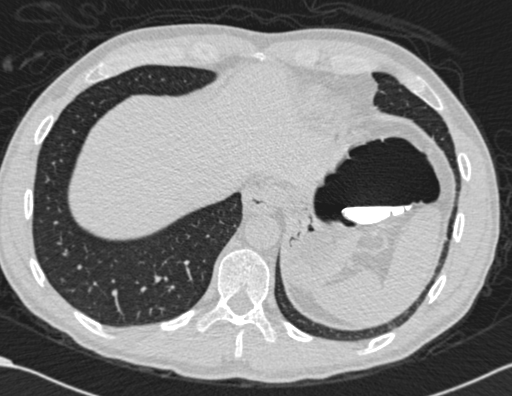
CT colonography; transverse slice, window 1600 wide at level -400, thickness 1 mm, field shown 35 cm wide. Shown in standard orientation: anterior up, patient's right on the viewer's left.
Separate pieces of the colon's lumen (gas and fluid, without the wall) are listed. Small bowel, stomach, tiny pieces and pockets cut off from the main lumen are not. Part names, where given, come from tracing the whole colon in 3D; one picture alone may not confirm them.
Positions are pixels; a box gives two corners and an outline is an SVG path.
Patient supine (lying on the back): fluid settles along the back wall.
Level: about 18 cm above the iliac crests. One piece of colon lumen.
1. Splenic flexure, on the patient's left: x1=314 y1=138 x2=439 y2=225; 4.9 cm wide; about 10% fluid, contrast-tagged, about 1630 HU, up to 14 mm deep, fluid at x1=344 y1=203 x2=412 y2=223.
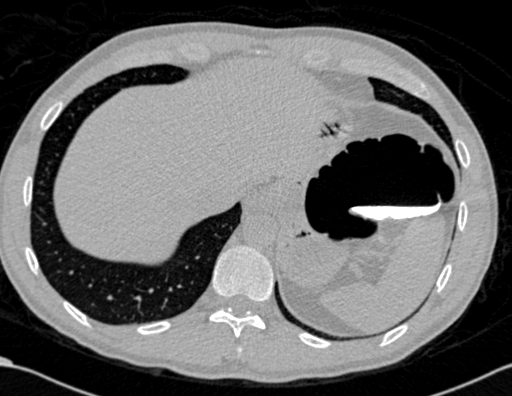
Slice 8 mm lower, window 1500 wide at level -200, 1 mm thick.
Colon lumen: one piece.
1. Descending colon running into the splenic flexure, on the patient's left: x1=305 y1=134 x2=453 y2=239; 5.2 cm wide; 10% of it is fluid, tagged bright, near 1330 HU, up to 12 mm deep, fluid at x1=352 y1=202 x2=440 y2=219.
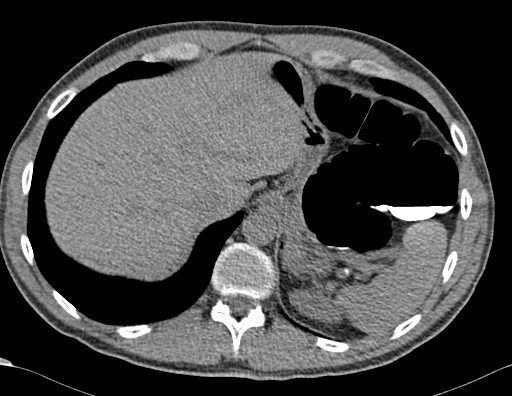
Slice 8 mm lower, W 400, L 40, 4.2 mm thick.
Colon lumen: 3 pieces.
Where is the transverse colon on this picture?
On the patient's left, x1=317 y1=89 x2=367 y2=135, 2.0 cm wide, gas only; on the patient's left, x1=360 y1=103 x2=416 y2=140, 2.1 cm wide, filled with gas.
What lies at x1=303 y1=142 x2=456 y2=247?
Descending colon running into the splenic flexure, 4.4 cm wide, 5% of it is fluid, tagged bright, near 1460 HU, up to 12 mm deep, fluid at x1=379 y1=203 x2=451 y2=219.